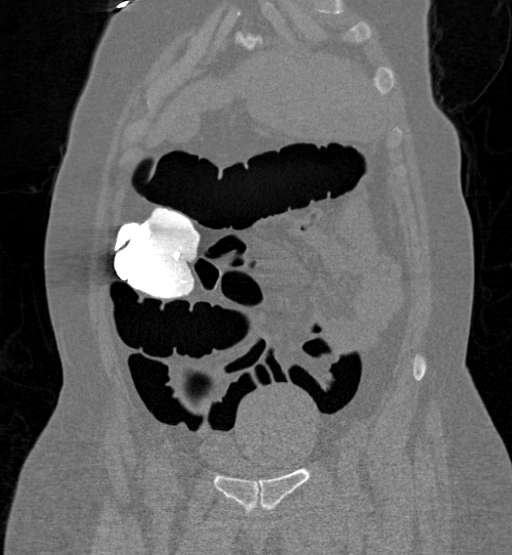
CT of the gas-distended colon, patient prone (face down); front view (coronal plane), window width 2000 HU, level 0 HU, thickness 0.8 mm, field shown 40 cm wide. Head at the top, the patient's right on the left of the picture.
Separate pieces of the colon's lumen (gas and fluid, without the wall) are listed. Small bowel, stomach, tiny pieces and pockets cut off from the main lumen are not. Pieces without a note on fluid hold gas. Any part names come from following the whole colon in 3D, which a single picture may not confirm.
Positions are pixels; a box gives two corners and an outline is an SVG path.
The open lumen of the colon shows in 3 places.
1. Sigmoid colon and cecum, joined on this picture, on the patient's right: outline M157 208L185 216L198 234L194 253L185 261L192 285L188 293L180 296L156 295L129 285L137 295L136 301L141 304L145 299L159 300L161 311L176 300L186 301L190 312L198 302L236 311L245 318L247 328L243 337L231 345L212 347L209 353L198 357L179 353L175 345L169 355L160 356L145 352L141 345L130 346L121 338L110 291L113 283L128 286L129 280L121 278L115 267L117 237L123 225L143 222Z; 5.4 cm wide; about 45% fluid, tagged bright, near 1260 HU, fluid at x1=115 y1=208 x2=198 y2=296.
2. Transverse colon, across the midline: outline M298 143L313 144L318 150L330 143L352 147L362 157L364 171L350 189L336 197H331L327 190L325 198H312L305 206L296 208L289 205L286 210L261 216L243 228L231 224L220 228L206 226L179 209L147 199L133 182L137 169L148 161L144 181L148 183L161 158L172 152L207 160L216 167L219 181L227 168L239 163L247 170L251 158L268 152L278 154L283 147Z; 4.5 cm wide.
3. Sigmoid colon, on the patient's right: x1=190 y1=375 x2=207 y2=393; 1.0 cm wide.